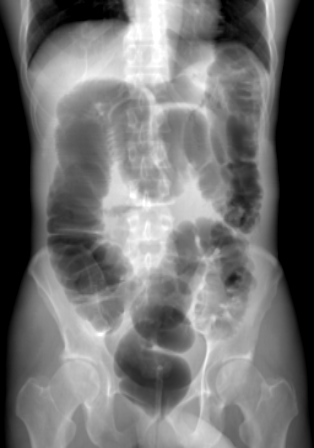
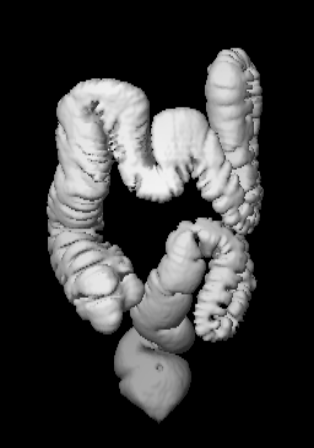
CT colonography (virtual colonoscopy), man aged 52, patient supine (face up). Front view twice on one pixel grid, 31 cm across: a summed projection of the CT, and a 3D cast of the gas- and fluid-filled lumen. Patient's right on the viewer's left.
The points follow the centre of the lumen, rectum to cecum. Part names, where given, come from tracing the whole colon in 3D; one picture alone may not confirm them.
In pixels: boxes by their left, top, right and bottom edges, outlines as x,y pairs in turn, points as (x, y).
Rectum: (162, 413), (162, 392), (136, 362), (139, 343).
Rectosigmoid region: (139, 343), (170, 337), (158, 327).
Sigmoid colon: (158, 327), (160, 304), (169, 283), (183, 250), (207, 231), (232, 257), (214, 294), (206, 328), (234, 317), (240, 300).
Sigmoid-descending junction: (240, 300), (238, 282), (229, 252), (224, 237).
Descending colon: (224, 237), (241, 212), (244, 182), (243, 143), (246, 105), (245, 81).
Splenic flexure: (245, 81), (227, 63), (225, 86).
Transverse colon: (225, 86), (227, 122), (236, 161), (247, 198), (241, 223), (227, 196), (209, 161), (177, 152), (154, 180), (133, 153), (129, 114).
Right colic (hepatic) flexure: (129, 114), (101, 91), (84, 118).
Ascending colon: (84, 118), (86, 158), (78, 193), (71, 219), (74, 247).
Cecum-ascending junction: (74, 247), (93, 268).
Cecum: (93, 268), (116, 294), (124, 295).
Centerline length 160 cm. It holds 1,860 mL of gas and 30 mL of fluid. The lumen is widest in the rectum (4.4 cm). The splenic flexure is 18 cm and the hepatic flexure 15 cm above the top of the iliac crests.